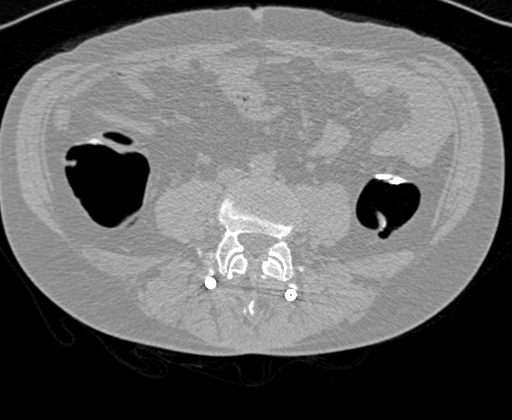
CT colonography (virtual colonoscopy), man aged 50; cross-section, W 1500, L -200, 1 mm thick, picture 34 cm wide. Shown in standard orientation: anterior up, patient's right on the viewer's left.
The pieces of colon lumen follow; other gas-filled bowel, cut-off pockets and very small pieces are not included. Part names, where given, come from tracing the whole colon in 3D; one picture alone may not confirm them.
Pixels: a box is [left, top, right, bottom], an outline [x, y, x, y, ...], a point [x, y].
Position: prone (face down), as the fluid layers on the anterior side.
The slice lies about 1 cm above the top of the iliac crests. 3 separate pieces of colon lumen.
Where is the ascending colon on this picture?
On the patient's right, [66, 145, 148, 226], 4.3 cm wide, filled with gas.
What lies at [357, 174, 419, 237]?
Descending colon near the sigmoid colon, 2.7 cm wide, fluid fills about 10%, tagged (1020 HU), up to 7 mm deep, fluid at [374, 174, 406, 184].
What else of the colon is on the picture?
Upper cecum or lowest ascending colon, on the patient's right, [104, 133, 131, 143], 0.5 cm wide, filled with gas.